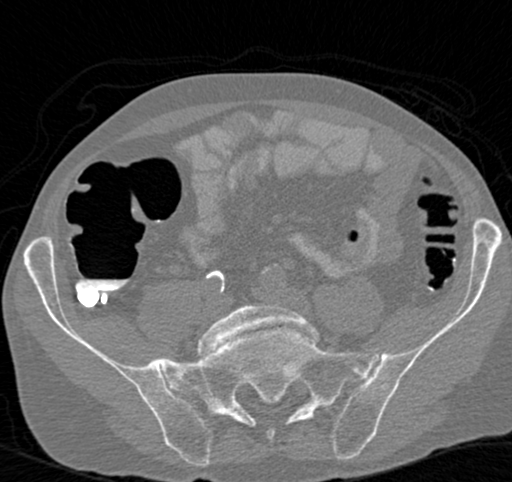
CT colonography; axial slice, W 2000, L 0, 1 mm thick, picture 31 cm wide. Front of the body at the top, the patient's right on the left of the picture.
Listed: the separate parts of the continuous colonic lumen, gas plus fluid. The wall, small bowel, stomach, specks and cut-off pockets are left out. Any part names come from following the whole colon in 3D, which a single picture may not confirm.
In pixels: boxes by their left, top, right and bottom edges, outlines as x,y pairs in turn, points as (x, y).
The fluid lies against the back wall of the bowel, so the patient is supine.
Level: about 5 cm below the top of the iliac crests. Colon lumen: 4 pieces.
Ascending colon near the cecum, on the patient's right, at outline (148,159,164,159,174,167,180,183,177,204,167,217,153,219,147,216,133,191,129,191,130,215,144,227,133,245,137,253,135,264,129,280,110,291,104,303,99,301,87,307,81,302,83,274,72,242,84,228,68,220,68,198,73,192,85,193,92,187,89,182,78,180,95,163,127,168): 3.5 cm wide, 10% of it is fluid, contrast-tagged, about 1480 HU, up to 20 mm deep, fluid at (l=81, t=275, r=129, b=307). Sigmoid colon, on the patient's left, at outline (427,195,441,195,450,198,446,202,447,204,449,206,456,207,449,208,446,213,447,217,452,222,455,221,453,224,428,224,428,210,418,204,419,199,422,196): 1.3 cm wide, filled with gas. Sigmoid-descending junction, on the patient's left, at (l=426, t=235, r=453, b=242): 0.5 cm wide, filled with gas. Sigmoid-descending junction, on the patient's left, at outline (428,248,439,249,444,256,447,255,444,249,452,250,454,254,449,258,452,267,450,274,446,276,442,280,440,286,436,288,429,284,429,282,433,280,435,276,430,271,430,267,426,261): 1.3 cm wide, gas, with bright residue at its wall.
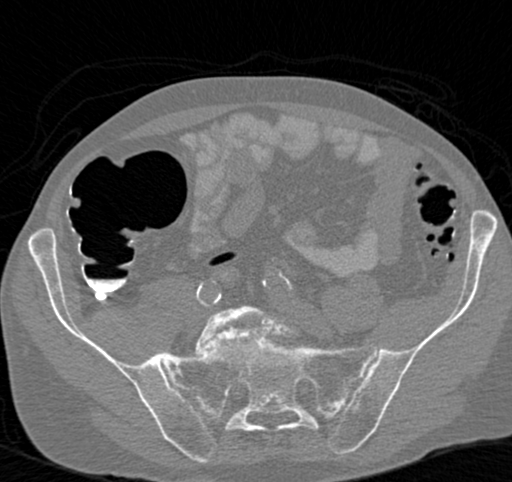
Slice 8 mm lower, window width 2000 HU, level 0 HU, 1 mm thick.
Colon lumen: 2 pieces.
Ascending colon near the cecum, on the patient's right, at outline (152,151,168,154,181,167,186,188,184,202,174,220,164,226,146,225,142,230,124,226,117,232,127,240,124,245,133,250,132,257,115,266,126,271,124,282,99,300,85,279,85,266,99,262,82,251,83,237,69,212,71,208,78,209,82,202,73,195,73,184,84,168,100,157,122,168,126,160): 4.3 cm wide, about 5% fluid, contrast-tagged, about 1400 HU, up to 16 mm deep, fluid at (l=85, t=274, r=125, b=300). Sigmoid colon, on the patient's left, at (l=418, t=186, r=454, b=224): 1.6 cm wide, no fluid.
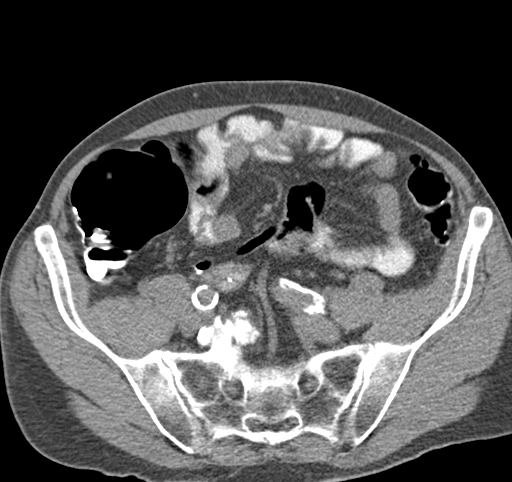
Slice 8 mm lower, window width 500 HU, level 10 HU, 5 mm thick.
5 separate pieces of colon lumen.
Cecum-ascending junction, on the patient's right, at (l=72, t=151, r=186, b=247): 4.4 cm wide, gas, with bright residue at its wall. Ascending colon, on the patient's right, at (l=89, t=250, r=122, b=259): 0.5 cm wide, gas-filled; some tagged residue lies along the wall. Cecum, on the patient's right, at (l=143, t=142, r=168, b=156): 0.7 cm wide, gas only. Colon, near the midline, at (l=245, t=234, r=267, b=249): 0.4 cm wide, no fluid. Sigmoid colon, on the patient's left, at (l=409, t=171, r=448, b=202): 1.7 cm wide, gas-filled, no fluid.